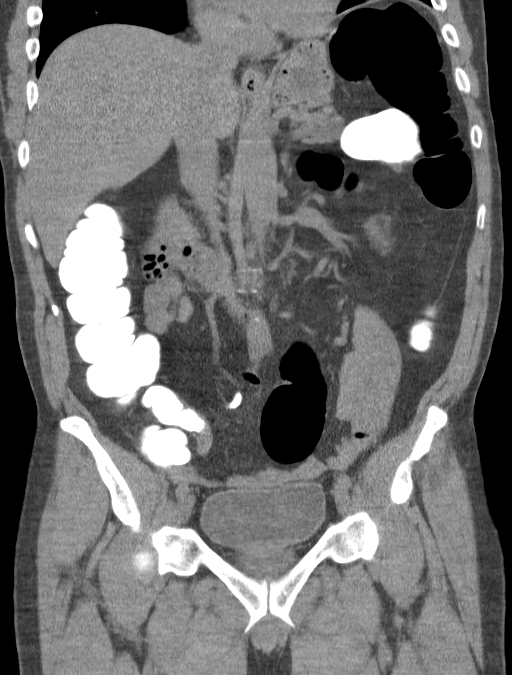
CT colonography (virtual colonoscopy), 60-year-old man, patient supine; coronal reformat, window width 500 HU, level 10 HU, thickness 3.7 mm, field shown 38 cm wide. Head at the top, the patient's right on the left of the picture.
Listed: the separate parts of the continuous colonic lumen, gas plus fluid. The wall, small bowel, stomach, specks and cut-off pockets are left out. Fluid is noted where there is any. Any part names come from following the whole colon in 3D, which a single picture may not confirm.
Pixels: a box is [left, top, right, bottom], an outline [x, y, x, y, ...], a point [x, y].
Colon lumen: 8 pieces.
Ascending colon, on the patient's right, at outline [94, 203, 110, 208, 120, 227, 120, 251, 126, 271, 115, 286, 128, 292, 123, 317, 132, 321, 132, 336, 150, 336, 158, 347, 155, 373, 148, 376, 152, 380, 122, 395, 99, 394, 90, 387, 88, 370, 94, 362, 84, 359, 76, 343, 86, 324, 72, 316, 67, 300, 73, 293, 65, 288, 60, 276, 67, 239, 77, 224, 88, 218, 85, 210]: 4.5 cm wide, fluid-filled, almost no gas, tagged bright, near 1180 HU. Cecum, on the patient's right, at [145, 431, 189, 469]: 2.6 cm wide, filled with fluid, tagged (1130 HU). Sigmoid colon, on the patient's left, at [262, 350, 324, 461]: 4.4 cm wide. Sigmoid colon, on the patient's left, at [302, 154, 342, 187]: 2.0 cm wide. Descending colon running into the splenic flexure, on the patient's left, at outline [397, 4, 422, 19, 433, 33, 440, 65, 427, 74, 440, 74, 443, 80, 447, 103, 438, 115, 454, 126, 453, 134, 444, 140, 456, 141, 455, 149, 428, 154, 431, 151, 425, 145, 423, 122, 377, 88, 367, 53, 358, 55, 364, 67, 357, 77, 349, 77, 334, 64, 331, 47, 346, 17, 364, 10, 386, 12]: 5.0 cm wide. Transverse colon, on the patient's left, at [342, 109, 417, 160]: 3.4 cm wide, fluid-filled, almost no gas, contrast-tagged, about 1160 HU. Descending colon, on the patient's left, at [413, 323, 428, 349]: 1.1 cm wide, filled with fluid, contrast-tagged, about 580 HU. Descending colon, on the patient's left, at [415, 153, 469, 206]: 3.3 cm wide.